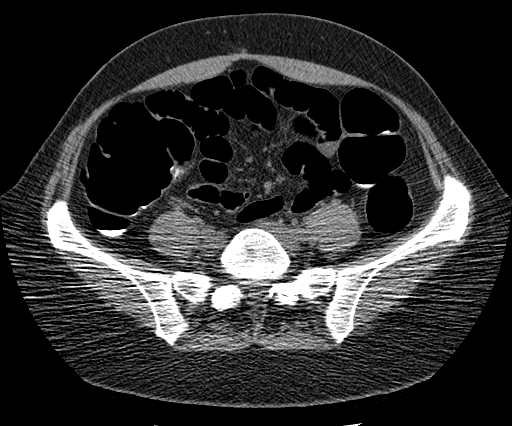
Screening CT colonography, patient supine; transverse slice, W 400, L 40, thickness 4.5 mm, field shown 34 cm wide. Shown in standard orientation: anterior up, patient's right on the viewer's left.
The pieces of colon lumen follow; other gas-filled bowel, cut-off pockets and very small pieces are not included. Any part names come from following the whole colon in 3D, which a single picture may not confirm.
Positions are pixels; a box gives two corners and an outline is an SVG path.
The slice lies about 3 cm below the top of the iliac crests. The open lumen of the colon shows in 5 places.
Cecum near the ascending colon, on the patient's right, at outline M120 104H127L136 116L142 114L139 107L142 108L164 135L163 121H175L192 139L190 150L180 159L170 141L164 140L169 180L159 187L158 195L137 204L133 212L107 207L88 193L91 150L96 146L104 160L113 157L98 140L99 128L106 119L113 127L119 124L110 113Z: 3.9 cm wide, gas only. Cecum-ascending junction, on the patient's right, at outline M93 209L97 213H100L105 216L124 220L126 223L122 227L123 230L118 234L103 233L101 229L95 225L92 219L91 211H93Z: 1.2 cm wide, about 25% fluid, tagged (840 HU), up to 5 mm deep, fluid at x1=101 y1=227 x2=123 y2=234. Transverse colon, on the patient's left, at x1=340 y1=137 x2=404 y2=185: 2.9 cm wide, gas only. Transverse colon, on the patient's left, at x1=343 y1=90 x2=397 y2=132: 2.7 cm wide, gas-filled, no fluid. Sigmoid-descending junction, on the patient's left, at x1=367 y1=179 x2=410 y2=230: 2.8 cm wide, gas only.